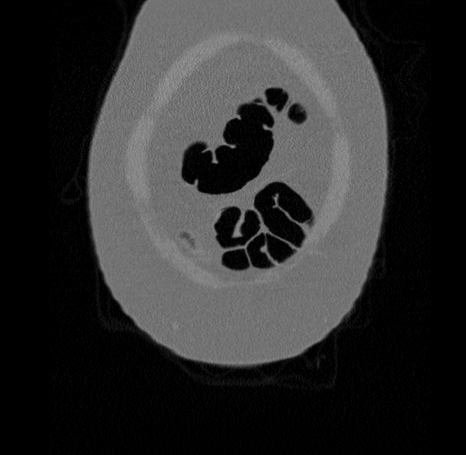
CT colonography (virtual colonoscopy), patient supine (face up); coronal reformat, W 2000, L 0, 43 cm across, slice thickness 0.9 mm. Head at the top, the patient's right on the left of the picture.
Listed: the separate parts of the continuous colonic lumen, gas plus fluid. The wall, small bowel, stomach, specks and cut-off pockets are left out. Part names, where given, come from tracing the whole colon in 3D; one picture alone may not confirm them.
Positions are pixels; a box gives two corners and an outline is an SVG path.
The open lumen of the colon shows in 3 places.
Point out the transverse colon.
Across the midline, outline M251 104L264 107L273 121L271 126L261 125L271 132L272 145L267 159L257 174L240 188L225 193L200 191L197 178L190 183L182 176L185 153L190 146L202 144L204 148L200 152L209 151L210 162L217 164V148L236 147L224 137L227 124L232 119L240 120L241 106Z, 3.3 cm wide, gas-filled, no fluid; on the patient's left, x1=266 y1=89 x2=287 y2=110, 1.4 cm wide, gas only; on the patient's left, x1=289 y1=105 x2=304 y2=121, 0.9 cm wide, gas only.